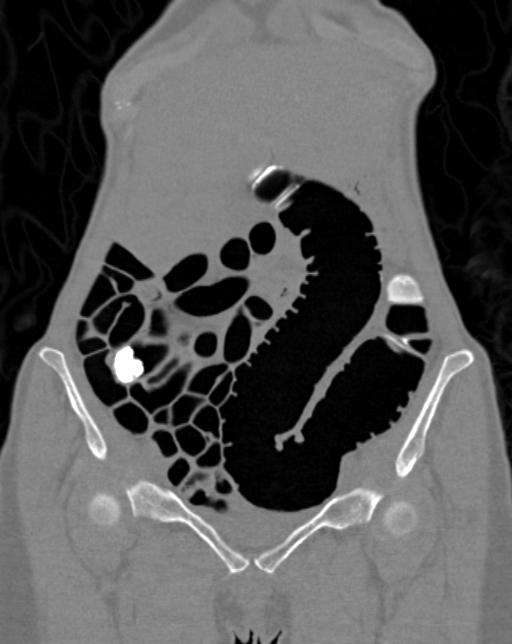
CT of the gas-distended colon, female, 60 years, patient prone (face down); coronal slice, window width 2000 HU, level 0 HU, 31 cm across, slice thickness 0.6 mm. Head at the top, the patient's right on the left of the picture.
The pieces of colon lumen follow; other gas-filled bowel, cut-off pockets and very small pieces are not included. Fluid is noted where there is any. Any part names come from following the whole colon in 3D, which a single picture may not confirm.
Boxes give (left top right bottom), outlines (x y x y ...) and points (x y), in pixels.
The open lumen of the colon shows in 6 places.
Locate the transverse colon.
On the patient's left, outline (307 181 340 192 367 217 371 230 364 235 373 236 380 254 379 292 365 324 314 383 297 421 273 435 276 451 291 437 305 441 305 423 365 341 381 338 394 353 423 364 406 404 395 408 396 421 389 419 384 431 370 431 341 455 330 494 318 504 286 511 258 506 239 491 224 466 224 448 233 443 223 442 226 420 220 408 238 395 233 390 238 366 251 366 258 346 271 344 265 336 279 332 276 325 288 317 286 311 299 312 294 301 307 297 301 284 319 273 308 270 315 256 304 257 301 247 310 227 296 235 279 216), 4.1 cm wide; near the midline, outline (277 174 279 176 287 174 287 185 273 198 263 198 262 196 258 195 257 192 259 187 261 187 264 182 267 182 268 179 276 176), 1.0 cm wide, gas, with bright residue at its wall; on the patient's left, (387 306 426 334), 1.6 cm wide; on the patient's left, (389 276 422 302), 1.6 cm wide, filled with fluid, tagged bright, near 650 HU; on the patient's left, (410 340 430 352), 0.6 cm wide.
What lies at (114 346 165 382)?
Cecum, 1.7 cm wide, about 55% fluid, contrast-tagged, about 3060 HU, fluid at (114 346 141 380).